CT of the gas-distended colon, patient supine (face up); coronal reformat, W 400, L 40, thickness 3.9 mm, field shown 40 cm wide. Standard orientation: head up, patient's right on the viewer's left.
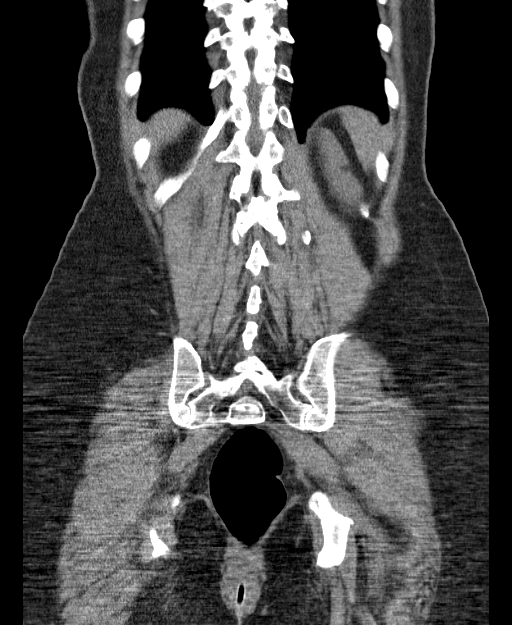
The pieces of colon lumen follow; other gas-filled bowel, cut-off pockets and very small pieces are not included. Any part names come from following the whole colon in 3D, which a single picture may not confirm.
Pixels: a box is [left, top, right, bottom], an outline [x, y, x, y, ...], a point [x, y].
Colon lumen: one piece.
| Part | Side | Place | Width | Content |
| --- | --- | --- | --- | --- |
| rectum near the sigmoid colon | near the midline | [211, 429, 284, 537] | 5.0 cm | gas only |